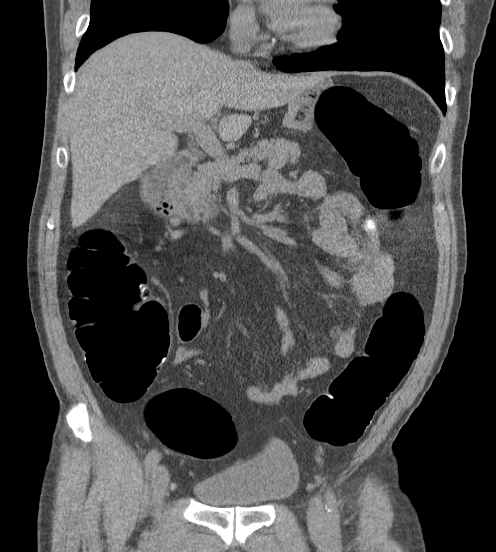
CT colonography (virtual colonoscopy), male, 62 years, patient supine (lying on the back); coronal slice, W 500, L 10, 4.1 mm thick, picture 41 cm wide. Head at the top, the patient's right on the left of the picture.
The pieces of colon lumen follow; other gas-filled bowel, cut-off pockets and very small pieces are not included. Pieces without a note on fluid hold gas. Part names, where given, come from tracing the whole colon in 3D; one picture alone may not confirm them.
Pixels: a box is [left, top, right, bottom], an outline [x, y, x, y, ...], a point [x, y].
The open lumen of the colon shows in 4 places.
1. Cecum near the ascending colon, on the patient's right: outline [93, 231, 105, 233, 127, 259, 124, 266, 134, 265, 143, 275, 144, 281, 138, 282, 138, 298, 127, 302, 124, 309, 138, 312, 152, 302, 164, 311, 167, 323, 165, 355, 152, 368, 153, 376, 142, 393, 130, 400, 109, 397, 101, 386, 103, 379, 96, 380, 92, 375, 87, 350, 77, 336, 78, 329, 96, 326, 102, 320, 90, 319, 79, 324, 70, 314, 73, 298, 86, 302, 92, 299, 87, 294, 74, 294, 68, 282, 72, 271, 92, 266, 68, 264, 74, 249, 101, 252, 83, 245, 85, 235]; 5.8 cm wide; gas-filled; some tagged residue lies along the wall.
2. Sigmoid colon near the rectum, on the patient's right: [148, 389, 233, 456]; 4.8 cm wide.
3. Junction of the sigmoid and descending colon, on the patient's left: outline [396, 294, 408, 295, 420, 311, 423, 333, 417, 353, 355, 439, 335, 444, 313, 437, 305, 426, 306, 413, 321, 396, 339, 404, 330, 391, 333, 382, 357, 357, 364, 361, 375, 359, 366, 352, 368, 340, 375, 323, 389, 318, 385, 309]; 4.0 cm wide.
4. Descending colon running into the left colic (splenic) flexure, on the patient's left: outline [335, 88, 356, 92, 369, 105, 404, 126, 407, 136, 416, 143, 413, 157, 419, 159, 418, 183, 410, 202, 394, 207, 373, 203, 363, 190, 363, 176, 353, 172, 321, 128, 316, 107, 322, 95]; 5.2 cm wide.